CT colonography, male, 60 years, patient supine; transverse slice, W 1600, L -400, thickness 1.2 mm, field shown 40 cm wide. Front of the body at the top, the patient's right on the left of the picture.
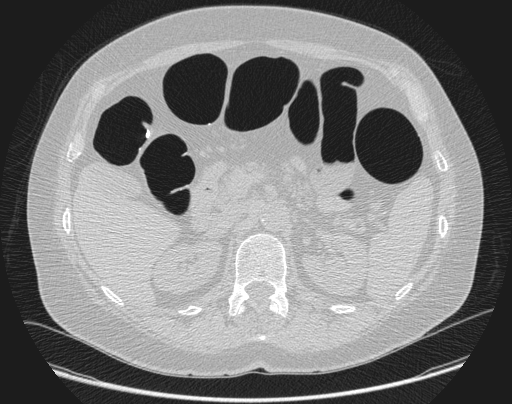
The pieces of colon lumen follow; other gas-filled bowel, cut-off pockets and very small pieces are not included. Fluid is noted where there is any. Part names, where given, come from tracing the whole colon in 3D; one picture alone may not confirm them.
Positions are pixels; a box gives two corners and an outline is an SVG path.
Height: about 11 cm above the top of the iliac crests. The open lumen of the colon shows in 5 places.
| Part | Side | Place | Width | Content |
| --- | --- | --- | --- | --- |
| transverse colon near the right colic (hepatic) flexure | on the patient's right | x1=93 y1=97 x2=151 y2=164 | 3.6 cm | gas-filled; some tagged residue lies along the wall |
| right colic (hepatic) flexure | on the patient's right | outline M168 134L178 137L184 143L186 150L180 156H188L194 167L191 180L168 193L171 195L185 189L188 191L186 209L179 214L170 211L152 193L145 169L140 162L148 146L157 138Z | 3.1 cm | gas |
| transverse colon | on the patient's right | x1=163 y1=54 x2=226 y2=123 | 4.7 cm | gas |
| transverse colon | near the midline | x1=225 y1=57 x2=298 y2=130 | 4.5 cm | gas |
| descending colon | on the patient's left | x1=355 y1=108 x2=422 y2=183 | 4.8 cm | gas |